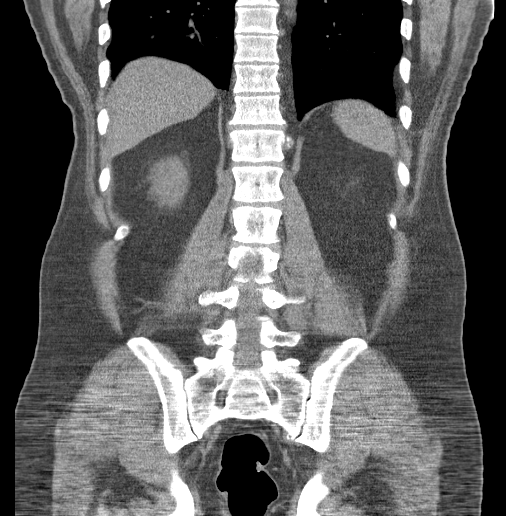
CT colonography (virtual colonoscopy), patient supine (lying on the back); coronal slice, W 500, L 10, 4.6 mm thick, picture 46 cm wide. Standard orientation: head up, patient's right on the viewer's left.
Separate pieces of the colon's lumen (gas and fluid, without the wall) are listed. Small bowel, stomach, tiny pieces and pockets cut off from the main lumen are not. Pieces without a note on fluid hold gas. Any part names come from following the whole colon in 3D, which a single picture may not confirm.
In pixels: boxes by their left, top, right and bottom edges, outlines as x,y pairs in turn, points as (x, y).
The open lumen of the colon shows in one place.
1. Rectum, near the midline: (l=218, t=436, r=276, b=515); 3.6 cm wide.